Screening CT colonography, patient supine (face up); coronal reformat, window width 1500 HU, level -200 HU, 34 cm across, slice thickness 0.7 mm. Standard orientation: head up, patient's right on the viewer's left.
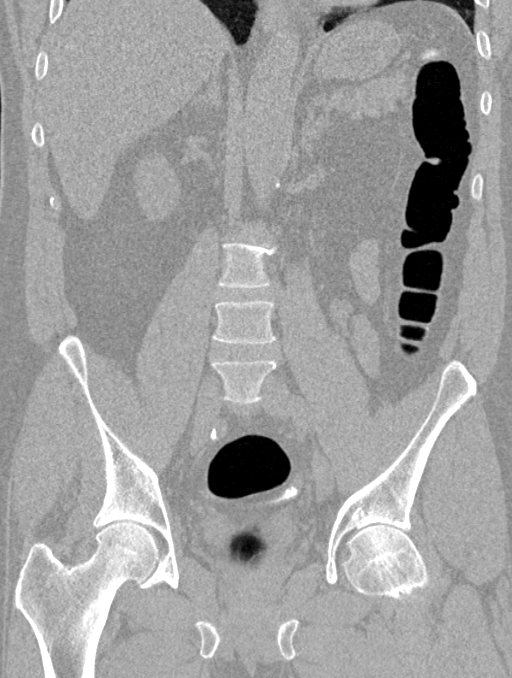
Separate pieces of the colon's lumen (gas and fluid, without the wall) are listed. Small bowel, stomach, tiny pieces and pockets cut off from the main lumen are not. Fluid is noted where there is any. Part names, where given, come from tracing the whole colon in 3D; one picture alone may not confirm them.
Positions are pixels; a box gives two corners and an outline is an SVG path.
Colon lumen: 6 pieces.
Rectosigmoid region, near the midline, at x1=208 y1=436 x2=289 y2=498: 3.7 cm wide. Rectum, near the midline, at x1=241 y1=540 x2=255 y2=553: 0.6 cm wide. Descending colon, on the patient's left, at x1=399 y1=293 x2=435 y2=322: 1.8 cm wide. Descending colon running into the left colic (splenic) flexure, on the patient's left, at outline M439 61L450 64L456 73L470 151L457 187L452 190L457 205L449 211L450 224L444 239L406 247L402 243L403 232L416 231L406 218L416 172L423 163L442 162L439 157H426L413 124L419 73L424 65Z: 3.3 cm wide. Sigmoid-descending junction, on the patient's left, at x1=402 y1=326 x2=423 y2=339: 0.7 cm wide. Descending colon, on the patient's left, at x1=403 y1=250 x2=441 y2=289: 2.4 cm wide.